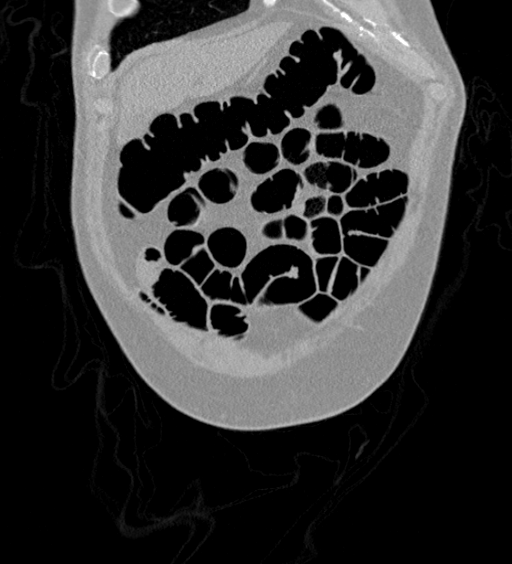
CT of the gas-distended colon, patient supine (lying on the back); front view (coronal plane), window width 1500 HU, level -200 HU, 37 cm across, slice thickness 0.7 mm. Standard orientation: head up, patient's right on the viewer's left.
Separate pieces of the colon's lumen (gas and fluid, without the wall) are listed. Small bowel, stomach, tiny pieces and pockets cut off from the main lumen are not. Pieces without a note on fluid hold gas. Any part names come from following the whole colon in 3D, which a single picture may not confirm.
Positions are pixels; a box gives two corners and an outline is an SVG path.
One piece of colon lumen.
| Part | Side | Place | Width |
| --- | --- | --- | --- |
| transverse colon | across the midline | outline M322 28L341 33L364 58L374 76L369 90L353 91L359 73L347 87L341 83L353 62L342 67L339 48L331 54L334 83L312 104H303L299 116L283 109L288 124L278 133L267 127L264 135H254L246 119L242 146L231 149L225 138L218 158L200 157L199 168L184 170L180 186L150 210L142 212L123 197L121 152L136 139L150 150L144 137L155 136L150 128L157 117L172 115L180 129L183 114L199 122L194 110L202 103L216 102L222 111L234 97L255 105L258 95L270 98L264 86L268 76L286 74L280 66L284 57L301 60L290 53L291 45L303 44L302 35L310 30L321 41Z | 3.8 cm |